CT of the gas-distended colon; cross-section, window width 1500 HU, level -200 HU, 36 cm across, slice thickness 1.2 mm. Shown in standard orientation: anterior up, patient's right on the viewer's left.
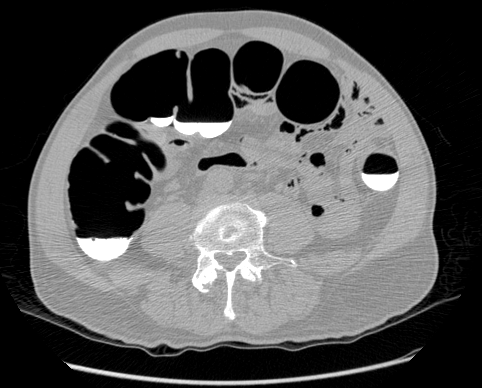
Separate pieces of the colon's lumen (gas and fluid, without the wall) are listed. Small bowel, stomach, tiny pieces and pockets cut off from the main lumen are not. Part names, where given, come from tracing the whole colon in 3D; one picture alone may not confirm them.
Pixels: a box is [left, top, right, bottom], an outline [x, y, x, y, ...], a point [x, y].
Position: supine (face up), as the fluid layers on the posterior side.
Height: at the top of the iliac crests. 5 separate pieces of colon lumen.
Ascending colon near the cecum, on the patient's right, at outline [117, 122, 135, 130, 138, 140, 157, 147, 164, 162, 157, 167, 144, 151, 140, 153, 151, 177, 137, 170, 133, 177, 147, 184, 149, 193, 143, 202, 126, 199, 124, 206, 128, 212, 142, 209, 142, 222, 131, 232, 121, 254, 100, 260, 89, 256, 77, 240, 79, 226, 71, 210, 69, 174, 74, 158, 84, 148, 105, 164, 111, 160, 90, 143, 99, 135, 133, 146, 138, 144, 133, 138, 107, 130]: 4.2 cm wide, 15% of it is fluid, tagged bright, near 1200 HU, up to 20 mm deep, fluid at [77, 234, 131, 260]. Transverse colon, on the patient's right, at [111, 49, 232, 137]: 4.6 cm wide, 15% of it is fluid, tagged bright, near 1300 HU, up to 17 mm deep, fluid at [150, 115, 230, 137]. Sigmoid colon, near the midline, at [233, 41, 282, 91]: 3.4 cm wide, gas-filled, no fluid. Sigmoid colon, on the patient's left, at [276, 60, 338, 123]: 4.4 cm wide, gas-filled, no fluid. Descending colon near the sigmoid colon, on the patient's left, at [362, 154, 398, 190]: 2.6 cm wide, fluid fills about 50%, tagged bright, near 1140 HU, up to 15 mm deep, fluid at [362, 171, 398, 190].